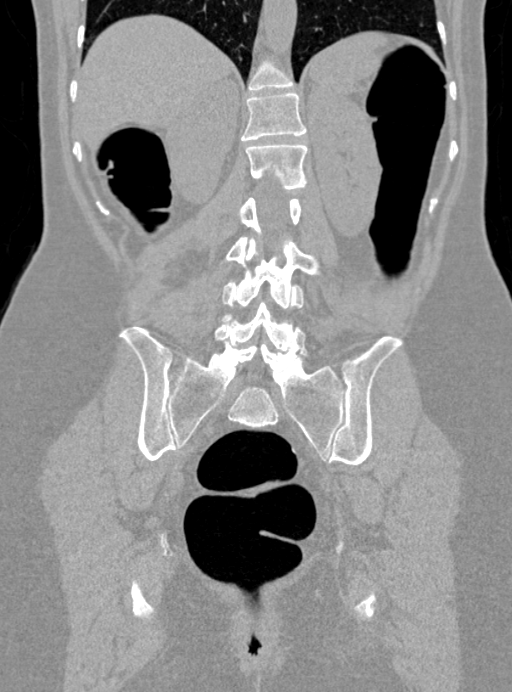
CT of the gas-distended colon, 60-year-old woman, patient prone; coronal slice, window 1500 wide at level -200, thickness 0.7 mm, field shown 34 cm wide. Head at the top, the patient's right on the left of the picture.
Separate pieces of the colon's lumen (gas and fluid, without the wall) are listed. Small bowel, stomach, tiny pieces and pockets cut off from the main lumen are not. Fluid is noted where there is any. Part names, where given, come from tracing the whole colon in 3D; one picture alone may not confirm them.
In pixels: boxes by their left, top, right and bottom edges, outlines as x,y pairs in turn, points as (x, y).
4 separate pieces of colon lumen.
1. Colonic loop, on the patient's right: (l=98, t=128, r=170, b=231); 3.7 cm wide.
2. Colonic loop, across the midline: (l=184, t=485, r=315, b=591); 4.8 cm wide.
3. Colonic loop, near the midline: (l=197, t=431, r=296, b=490); 3.7 cm wide.
4. Colonic loop, on the patient's left: (l=367, t=46, r=445, b=274); 4.8 cm wide.